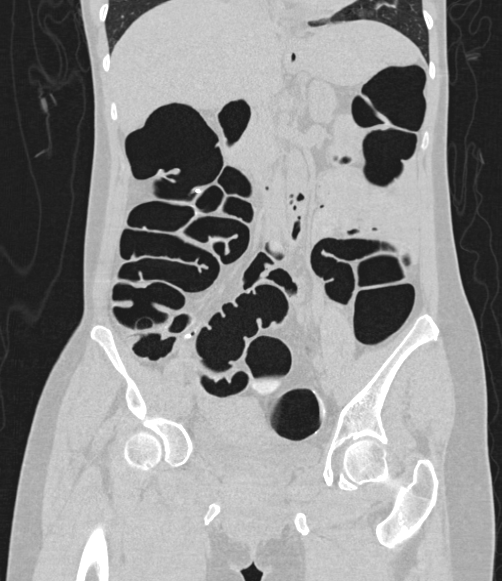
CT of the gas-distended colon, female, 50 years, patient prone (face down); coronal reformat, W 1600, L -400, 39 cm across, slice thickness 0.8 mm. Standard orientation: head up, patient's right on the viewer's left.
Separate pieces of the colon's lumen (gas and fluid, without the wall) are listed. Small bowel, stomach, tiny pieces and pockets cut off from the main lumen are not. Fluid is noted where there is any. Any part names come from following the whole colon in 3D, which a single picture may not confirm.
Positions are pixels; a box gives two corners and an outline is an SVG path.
10 separate pieces of colon lumen.
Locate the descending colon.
Descending colon running into the splenic flexure, on the patient's left, outline M357 96H359L366 103L373 111L374 115L382 123H376L369 126H362L356 122L352 113V103L355 97Z, 1.6 cm wide; on the patient's left, x1=358 y1=256 x2=402 y2=285, 2.1 cm wide; on the patient's left, x1=363 y1=129 x2=416 y2=184, 3.0 cm wide.
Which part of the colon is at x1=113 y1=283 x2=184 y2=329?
Cecum, 2.1 cm wide, almost all gas.
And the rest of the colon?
Transverse colon running into the hepatic flexure, on the patient's right, x1=126 y1=103 x2=222 y2=199, 5.0 cm wide.
Sigmoid colon, near the midline, outline M261 285L275 287L283 294L287 302L285 315L280 321L272 320L265 327L262 319L257 317V330L251 336H242L244 345L241 354L227 362L228 368L215 370L207 366L197 350L201 330L212 329L209 322L214 315L226 316L224 304L231 303L237 307L236 299L241 294L251 291L255 295V288Z, 2.8 cm wide.
Sigmoid colon, near the midline, x1=246 y1=336 x2=290 y2=376, 2.9 cm wide.
Sigmoid colon, near the midline, x1=274 y1=389 x2=318 y2=440, 3.2 cm wide, gas-filled; some tagged residue lies along the wall.
Sigmoid-descending junction, on the patient's left, x1=354 y1=284 x2=414 y2=343, 3.7 cm wide.
Splenic flexure, on the patient's left, x1=362 y1=66 x2=425 y2=130, 3.9 cm wide.